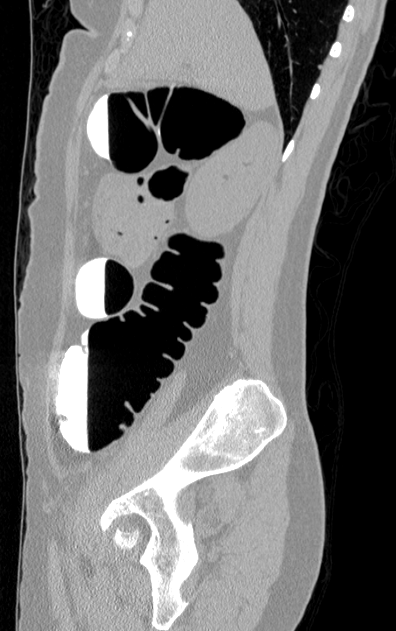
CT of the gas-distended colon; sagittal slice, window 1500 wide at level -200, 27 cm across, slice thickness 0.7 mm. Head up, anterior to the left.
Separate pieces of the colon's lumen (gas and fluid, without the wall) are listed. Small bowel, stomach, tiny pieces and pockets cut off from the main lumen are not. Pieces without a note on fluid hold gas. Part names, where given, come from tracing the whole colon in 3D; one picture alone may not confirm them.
Boxes give (left top right bottom), outlines (x y x y ...) and points (x y), in pixels.
The fluid lies against the front wall of the bowel, so the patient is prone (face down).
The plane lies 5 cm right of the midline. Colon lumen: 5 pieces.
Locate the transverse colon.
(76 259 132 315), 3.8 cm wide, 60% of it is fluid, contrast-tagged, about 980 HU, up to 23 mm deep, fluid at (76 259 108 315); (87 92 156 172), 3.6 cm wide, 30% of it is fluid, tagged (960 HU), up to 18 mm deep, fluid at (87 94 112 162); outline (161 87 167 87 168 91 161 112 155 124 150 110 148 92 155 89 160 89), 1.1 cm wide.
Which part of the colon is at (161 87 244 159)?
Hepatic flexure, 4.3 cm wide.
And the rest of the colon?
Stretch from the ascending colon to the cecum, outline (176 234 221 246 222 256 214 259 220 277 211 282 216 299 199 302 206 309 200 326 182 321 190 331 189 340 176 337 182 355 161 353 172 370 155 378 159 385 140 410 123 401 132 421 119 423 118 438 97 449 74 448 60 431 56 400 65 353 79 346 95 323 114 317 124 322 130 310 145 317 141 306 160 309 142 295 151 282 174 288 151 271 164 252 180 254 169 246), 5.4 cm wide, fluid fills about 20%, tagged bright, near 1510 HU, up to 24 mm deep, fluid at (56 330 90 450).